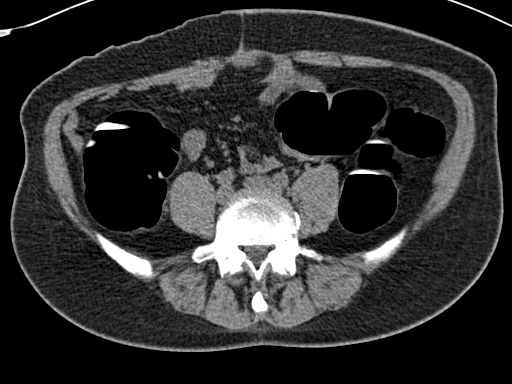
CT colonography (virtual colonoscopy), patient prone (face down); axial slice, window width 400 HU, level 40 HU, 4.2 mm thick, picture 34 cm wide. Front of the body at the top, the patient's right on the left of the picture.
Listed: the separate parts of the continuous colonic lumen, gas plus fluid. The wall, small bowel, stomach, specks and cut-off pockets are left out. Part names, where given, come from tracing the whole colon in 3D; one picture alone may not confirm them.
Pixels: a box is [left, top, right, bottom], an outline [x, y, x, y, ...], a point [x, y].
Height: at the top of the iliac crests. Colon lumen: 5 pieces.
1. Ascending colon, on the patient's right: [85, 113, 176, 229]; 4.2 cm wide; a little fluid, contrast-tagged, about 560 HU, up to 5 mm deep, fluid at [97, 124, 121, 131].
2. Sigmoid colon, on the patient's left: [276, 91, 384, 152]; 2.9 cm wide; no fluid.
3. Descending colon near the sigmoid colon, on the patient's left: [340, 175, 394, 231]; 3.4 cm wide; gas-filled; some tagged residue lies along the wall.
4. Sigmoid-descending junction, on the patient's left: [365, 145, 387, 165]; 0.8 cm wide; gas-filled, no fluid.
5. Transverse colon, on the patient's left: [391, 111, 442, 154]; 2.5 cm wide; gas only.